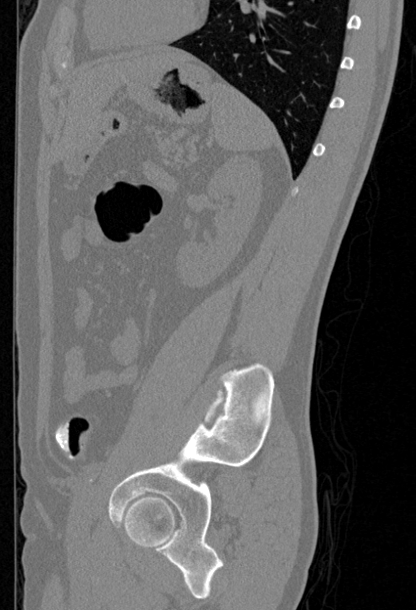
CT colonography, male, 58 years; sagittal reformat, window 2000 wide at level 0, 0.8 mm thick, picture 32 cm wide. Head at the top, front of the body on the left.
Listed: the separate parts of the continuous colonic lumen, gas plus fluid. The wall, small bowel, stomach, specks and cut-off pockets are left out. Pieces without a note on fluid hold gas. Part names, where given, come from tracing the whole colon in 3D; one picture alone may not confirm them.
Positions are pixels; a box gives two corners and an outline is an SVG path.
Position: prone (lying on the front), as the fluid layers on the anterior side.
The plane lies 5 cm left of the midline. Colon lumen: 2 pieces.
1. Sigmoid colon: outline M76 418L85 420L87 423V428L82 430L78 435V450L74 454L66 453L56 440V434L59 428L66 421H71Z; 1.7 cm wide; 45% of it is fluid, contrast-tagged, about 660 HU, up to 12 mm deep, fluid at x1=56 y1=421 x2=71 y2=453.
2. Transverse colon: x1=95 y1=182 x2=161 y2=241; 3.7 cm wide.